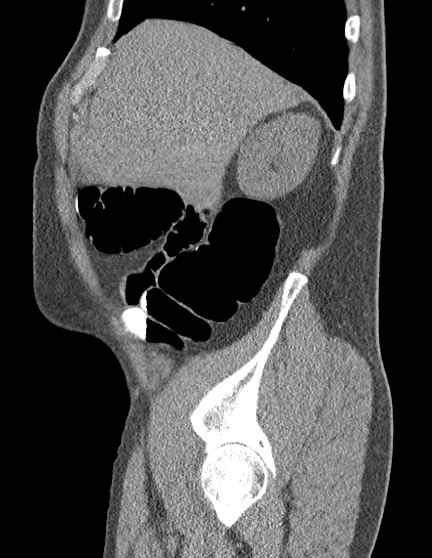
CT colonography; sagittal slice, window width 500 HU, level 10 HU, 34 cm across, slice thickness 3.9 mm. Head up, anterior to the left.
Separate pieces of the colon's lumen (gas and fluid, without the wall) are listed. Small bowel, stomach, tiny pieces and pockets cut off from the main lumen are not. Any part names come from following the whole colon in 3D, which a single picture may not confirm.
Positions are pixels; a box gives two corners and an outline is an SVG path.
Patient prone: fluid settles along the front wall.
The plane lies 11 cm right of the midline. The open lumen of the colon shows in 4 places.
Transverse colon near the right colic (hepatic) flexure at x1=76 y1=187 x2=182 y2=251: 3.7 cm wide, gas-filled, no fluid. Cecum-ascending junction at outline M124 317H145L147 321H150L151 323L159 326L168 333L172 334L175 339H170L166 341L160 339H152L149 338L147 335L142 336L129 329L126 324V321L123 318Z: 1.4 cm wide, fluid fills about 50%, tagged bright, near 710 HU, up to 20 mm deep, fluid at x1=123 y1=317 x2=147 y2=336. Ascending colon near the cecum at outline M153 290H156L159 294L202 321L207 326V334L204 337H194L181 333L149 310L127 311L128 309L141 308L142 297L147 296Z: 1.7 cm wide, 10% of it is fluid, tagged (660 HU), fluid at x1=127 y1=296 x2=149 y2=311. Ascending colon at outline M235 200L268 206L277 224V234L269 267L259 287L246 300L235 298L232 312L217 319L203 315L174 296L159 280L162 270L178 257L193 254L202 246L214 247L209 239L214 222L228 213L226 205Z: 4.9 cm wide, gas-filled, no fluid.